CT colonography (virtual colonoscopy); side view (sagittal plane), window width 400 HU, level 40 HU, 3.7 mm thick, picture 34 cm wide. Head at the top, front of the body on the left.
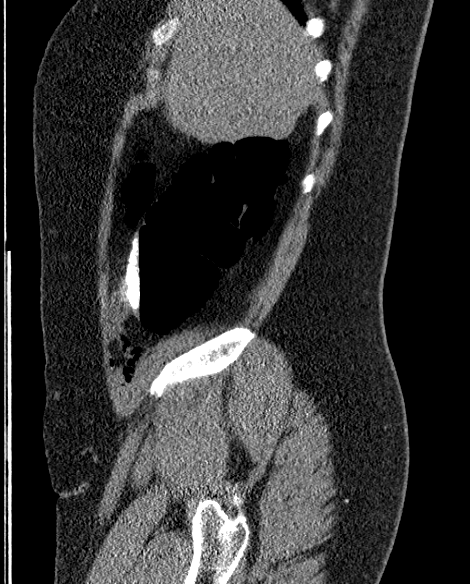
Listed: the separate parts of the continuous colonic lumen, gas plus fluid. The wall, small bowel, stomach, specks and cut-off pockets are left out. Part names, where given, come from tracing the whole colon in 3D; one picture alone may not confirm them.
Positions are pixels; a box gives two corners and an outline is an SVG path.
Patient prone (lying on the front): fluid settles along the anterior wall.
The plane lies 12 cm right of the midline. Colon lumen: 2 pieces.
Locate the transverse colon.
x1=126 y1=167 x2=152 y2=219, 1.8 cm wide, gas-filled, no fluid.
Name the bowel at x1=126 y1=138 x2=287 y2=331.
Stretch from the right colic (hepatic) flexure to the cecum, 5.7 cm wide, 5% of it is fluid, tagged bright, near 700 HU, up to 12 mm deep, fluid at x1=126 y1=232 x2=142 y2=317.